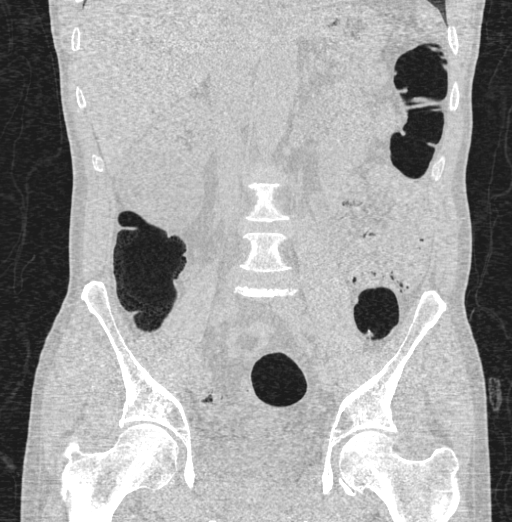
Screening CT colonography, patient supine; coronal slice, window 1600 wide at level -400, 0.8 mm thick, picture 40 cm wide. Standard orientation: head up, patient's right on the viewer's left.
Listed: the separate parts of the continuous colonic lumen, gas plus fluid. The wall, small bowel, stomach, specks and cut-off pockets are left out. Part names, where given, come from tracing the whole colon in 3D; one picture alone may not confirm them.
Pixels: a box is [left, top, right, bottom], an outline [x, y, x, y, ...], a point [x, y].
Colon lumen: 5 pieces.
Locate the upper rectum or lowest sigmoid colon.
Near the midline, [251, 353, 306, 405], 3.7 cm wide, gas-filled, no fluid.
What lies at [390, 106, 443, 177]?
Descending colon, 3.0 cm wide, filled with gas.
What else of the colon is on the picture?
Ascending colon, on the patient's right, [114, 212, 185, 330], 4.9 cm wide, almost all gas.
Sigmoid-descending junction, on the patient's left, [354, 288, 398, 339], 3.1 cm wide, gas only.
Descending colon near the left colic (splenic) flexure, on the patient's left, [394, 45, 446, 100], 3.3 cm wide, filled with gas.